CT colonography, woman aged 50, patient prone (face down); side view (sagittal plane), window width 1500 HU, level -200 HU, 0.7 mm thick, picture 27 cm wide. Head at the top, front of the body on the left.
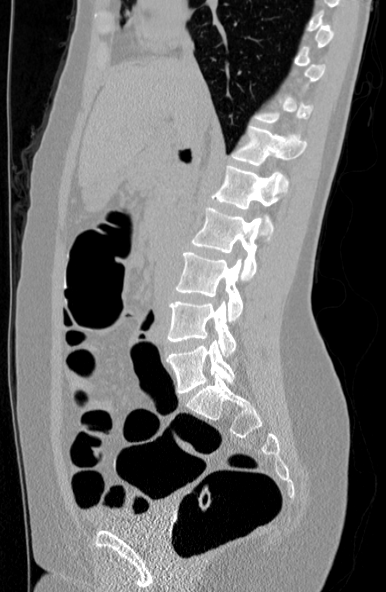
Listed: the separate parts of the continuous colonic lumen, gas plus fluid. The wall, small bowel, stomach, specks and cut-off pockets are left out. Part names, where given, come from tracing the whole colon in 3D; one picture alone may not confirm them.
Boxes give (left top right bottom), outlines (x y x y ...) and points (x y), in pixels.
The plane lies 2 cm right of the midline. Colon lumen: 4 pieces.
| Part | Place | Width | Content |
| --- | --- | --- | --- |
| transverse colon | (63 212 130 328) | 4.0 cm | almost all gas |
| sigmoid colon | outline (180 413 204 421 217 431 221 440 214 450 203 452 172 430 177 446 203 460 205 466 185 485 163 497 152 498 118 474 117 459 123 449 155 441) | 3.8 cm | filled with gas |
| rectum | outline (219 471 268 476 279 491 280 509 272 519 245 535 189 557 180 556 169 536 171 518 180 514 185 496 194 495 194 489 206 476) | 4.7 cm | a little fluid, tagged bright, near 400 HU, fluid at (169 514 178 537) |
| rectum near the sigmoid colon | (229 455 256 467) | 0.8 cm | gas-filled, no fluid |